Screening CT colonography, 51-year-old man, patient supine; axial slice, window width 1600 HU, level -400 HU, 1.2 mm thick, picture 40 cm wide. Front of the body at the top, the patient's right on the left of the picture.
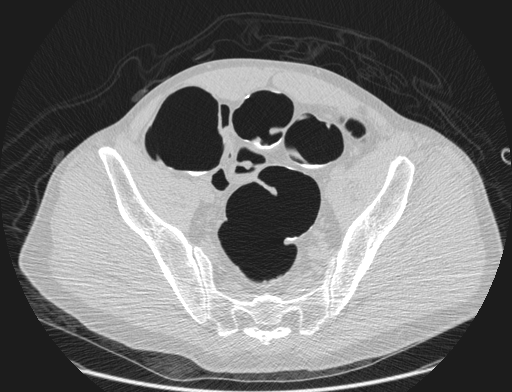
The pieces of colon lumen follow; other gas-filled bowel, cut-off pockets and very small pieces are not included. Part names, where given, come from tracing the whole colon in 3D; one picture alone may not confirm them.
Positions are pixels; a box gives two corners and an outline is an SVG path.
Height: about 10 cm below the iliac crests. 5 separate pieces of colon lumen.
Cecum, on the patient's right, at x1=146 y1=87 x2=222 y2=175: 5.1 cm wide, under 5% fluid, tagged (580 HU), up to 5 mm deep, fluid at x1=182 y1=170 x2=208 y2=175. Sigmoid colon near the rectum, near the midline, at x1=218 y1=166 x2=319 y2=280: 4.8 cm wide, gas-filled; some tagged residue lies along the wall. Sigmoid colon, near the midline, at x1=233 y1=91 x2=292 y2=148: 2.9 cm wide, gas-filled; some tagged residue lies along the wall. Sigmoid colon, on the patient's left, at x1=285 y1=115 x2=342 y2=167: 3.0 cm wide, gas only. Sigmoid colon, on the patient's left, at x1=346 y1=120 x2=364 y2=136: 1.0 cm wide, gas only.